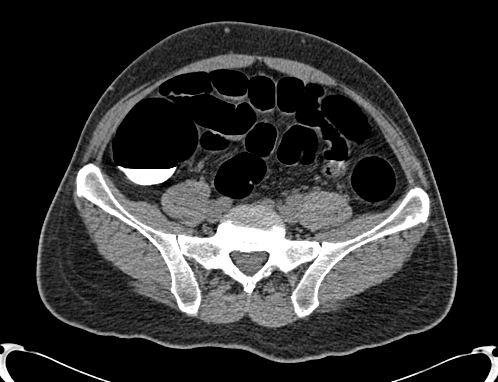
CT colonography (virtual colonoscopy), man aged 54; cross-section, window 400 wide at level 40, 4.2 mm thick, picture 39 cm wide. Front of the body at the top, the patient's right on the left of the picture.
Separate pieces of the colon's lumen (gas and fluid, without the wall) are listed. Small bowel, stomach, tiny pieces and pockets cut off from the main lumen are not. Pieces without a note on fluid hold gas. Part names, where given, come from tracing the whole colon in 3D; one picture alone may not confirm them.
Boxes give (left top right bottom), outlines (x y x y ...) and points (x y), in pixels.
The fluid lies against the back wall of the bowel, so the patient is supine (lying on the back).
Height: about 4 cm below the top of the iliac crests. 5 separate pieces of colon lumen.
| Part | Side | Place | Width | Content |
| --- | --- | --- | --- | --- |
| colon | on the patient's right | (114 100 196 184) | 4.5 cm | fluid fills about 15%, tagged bright, near 850 HU, up to 16 mm deep, fluid at (118 165 174 184) |
| colon | near the midline | (215 153 264 197) | 2.4 cm | gas |
| colon | on the patient's left | outline (294 126 299 126 312 131 315 136 314 146 310 147 307 140 308 137 306 135 300 146 296 159 293 162 284 162 279 158 278 150 284 136) | 1.6 cm | gas |
| colon | on the patient's left | outline (335 97 346 99 356 107 359 111 358 117 362 116 364 118 365 131 363 133 354 136 348 135 327 114 324 109 324 104 327 100) | 2.1 cm | gas |
| colon | on the patient's left | (352 158 393 200) | 3.1 cm | gas |